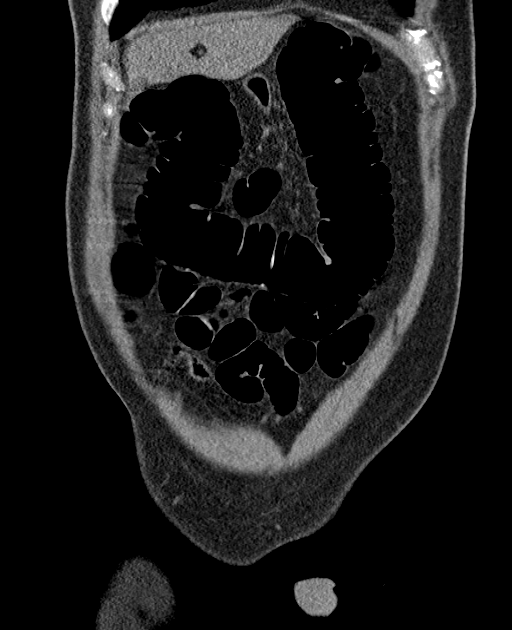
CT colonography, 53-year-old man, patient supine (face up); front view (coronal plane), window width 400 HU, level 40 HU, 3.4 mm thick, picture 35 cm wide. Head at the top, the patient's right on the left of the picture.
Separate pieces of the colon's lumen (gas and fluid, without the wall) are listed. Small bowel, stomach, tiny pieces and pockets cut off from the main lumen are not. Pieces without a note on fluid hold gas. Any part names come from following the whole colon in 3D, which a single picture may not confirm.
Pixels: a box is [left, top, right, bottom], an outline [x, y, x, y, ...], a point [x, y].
The open lumen of the colon shows in 5 places.
1. Cecum near the ascending colon, on the patient's right: [116, 245, 152, 293]; 2.4 cm wide.
2. Hepatic flexure running into the ascending colon, on the patient's right: outline [128, 114, 143, 132, 145, 137, 141, 139, 136, 139, 135, 141, 134, 139, 129, 138, 125, 135, 123, 130, 123, 124, 124, 118]; 1.1 cm wide.
3. Transverse colon running into the hepatic flexure, on the patient's right: outline [189, 77, 225, 88, 240, 145, 234, 163, 214, 163, 228, 169, 223, 180, 206, 181, 219, 184, 217, 200, 183, 205, 206, 211, 206, 224, 215, 214, 238, 223, 235, 261, 248, 230, 256, 228, 258, 239, 268, 229, 273, 243, 262, 280, 207, 273, 161, 256, 144, 241, 140, 197, 150, 198, 151, 172, 163, 174, 158, 159, 172, 162, 162, 146, 182, 143, 184, 130, 160, 137, 131, 106, 143, 93, 166, 91]; 3.8 cm wide.
4. Transverse colon near the left colic (splenic) flexure, on the patient's left: outline [313, 24, 344, 33, 349, 41, 340, 41, 338, 51, 351, 48, 361, 66, 356, 77, 337, 76, 332, 83, 355, 81, 362, 100, 352, 106, 364, 105, 359, 113, 372, 117, 372, 129, 362, 133, 374, 133, 367, 146, 380, 151, 368, 167, 382, 164, 388, 173, 389, 190, 377, 194, 391, 199, 391, 211, 384, 214, 391, 221, 383, 224, 391, 228, 386, 235, 393, 242, 382, 272, 369, 276, 364, 292, 320, 306, 269, 280, 282, 236, 281, 267, 293, 237, 306, 239, 325, 267, 334, 263, 318, 230, 320, 223, 333, 221, 319, 208, 326, 198, 318, 191, 330, 186, 311, 181, 308, 159, 317, 155, 305, 154, 300, 144, 277, 69, 285, 48, 296, 46, 292, 34]; 4.2 cm wide.
5. Left colic (splenic) flexure, on the patient's left: [358, 42, 369, 62]; 0.6 cm wide.